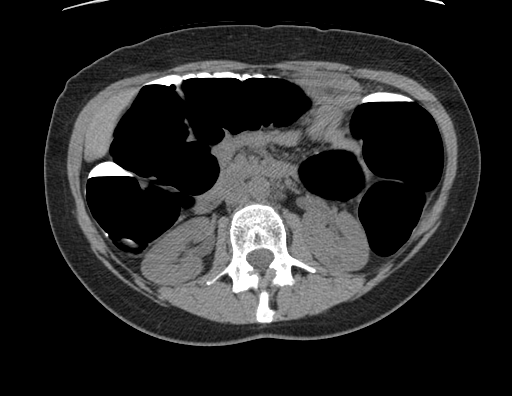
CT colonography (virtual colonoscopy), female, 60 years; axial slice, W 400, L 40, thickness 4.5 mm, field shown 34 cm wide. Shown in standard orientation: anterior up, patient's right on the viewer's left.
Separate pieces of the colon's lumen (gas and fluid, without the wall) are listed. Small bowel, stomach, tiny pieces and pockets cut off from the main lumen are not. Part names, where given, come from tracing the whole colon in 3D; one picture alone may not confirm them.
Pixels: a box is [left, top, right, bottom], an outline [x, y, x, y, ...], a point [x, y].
The fluid lies against the front wall of the bowel, so the patient is prone.
Height: about 8 cm above the top of the iliac crests. 6 separate pieces of colon lumen.
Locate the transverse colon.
Transverse colon running into the hepatic flexure, on the patient's right, outline [167, 76, 175, 76, 169, 89, 189, 113, 181, 120, 185, 128, 182, 142, 204, 147, 217, 168, 211, 185, 198, 193, 165, 183, 153, 173, 139, 174, 117, 162, 121, 154, 111, 150, 118, 127, 145, 84], 4.4 cm wide, under 5% fluid, tagged (900 HU), up to 9 mm deep, fluid at [145, 76, 175, 88]; near the midline, [182, 73, 305, 141], 3.7 cm wide, 10% of it is fluid, tagged bright, near 560 HU, fluid at [182, 73, 265, 83]; on the patient's left, [352, 93, 442, 187], 5.0 cm wide, about 5% fluid, tagged bright, near 770 HU, up to 9 mm deep, fluid at [361, 93, 412, 106].
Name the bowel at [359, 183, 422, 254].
Descending colon, 3.7 cm wide, filled with gas.
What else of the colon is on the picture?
Ascending colon near the hepatic flexure, on the patient's right, outline [106, 162, 129, 174, 143, 196, 160, 193, 168, 199, 177, 209, 171, 224, 145, 241, 106, 230, 93, 214, 87, 197, 91, 171], 3.5 cm wide, 10% of it is fluid, tagged bright, near 970 HU, up to 12 mm deep, fluid at [89, 162, 129, 179].
Sigmoid colon, on the patient's left, [303, 153, 359, 198], 2.9 cm wide, gas-filled, no fluid.